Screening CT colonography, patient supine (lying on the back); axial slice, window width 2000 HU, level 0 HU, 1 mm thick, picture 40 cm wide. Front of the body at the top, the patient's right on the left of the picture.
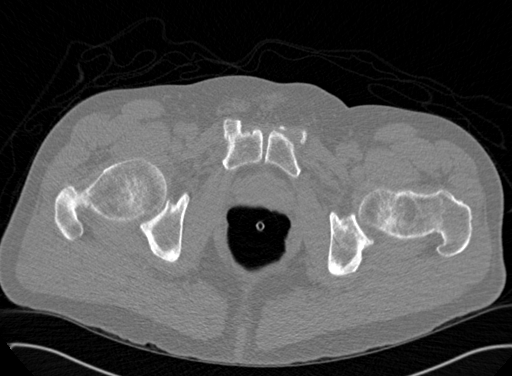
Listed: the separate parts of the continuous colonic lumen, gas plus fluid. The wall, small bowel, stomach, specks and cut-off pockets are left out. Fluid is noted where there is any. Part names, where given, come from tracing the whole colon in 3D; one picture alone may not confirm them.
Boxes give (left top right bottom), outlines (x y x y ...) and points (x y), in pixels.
Level: about 18 cm below the top of the iliac crests. The open lumen of the colon shows in one place.
1. Rectum, near the midline: (227 207 289 267); 4.3 cm wide.